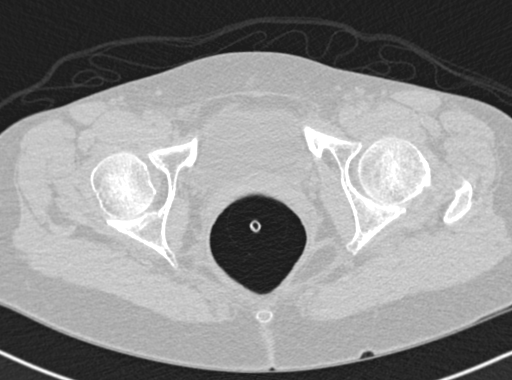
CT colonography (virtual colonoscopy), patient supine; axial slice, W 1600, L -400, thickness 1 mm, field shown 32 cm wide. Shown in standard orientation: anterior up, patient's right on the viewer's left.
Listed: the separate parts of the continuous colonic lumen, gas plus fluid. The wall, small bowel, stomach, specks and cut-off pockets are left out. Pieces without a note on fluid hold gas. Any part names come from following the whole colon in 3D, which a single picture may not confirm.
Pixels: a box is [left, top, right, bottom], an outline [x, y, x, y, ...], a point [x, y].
Level: about 13 cm below the top of the iliac crests. One piece of colon lumen.
1. Rectum, near the midline: [210, 196, 305, 293]; 5.4 cm wide.